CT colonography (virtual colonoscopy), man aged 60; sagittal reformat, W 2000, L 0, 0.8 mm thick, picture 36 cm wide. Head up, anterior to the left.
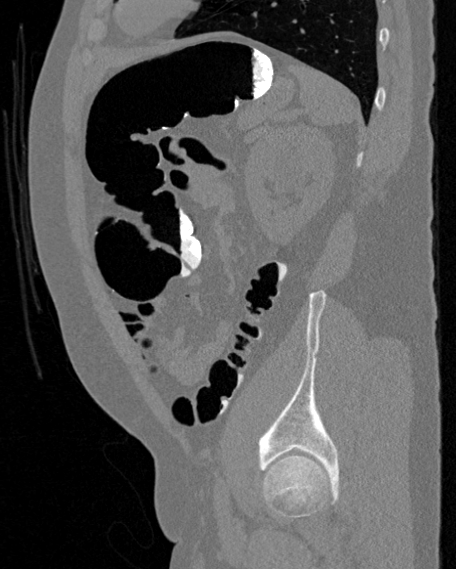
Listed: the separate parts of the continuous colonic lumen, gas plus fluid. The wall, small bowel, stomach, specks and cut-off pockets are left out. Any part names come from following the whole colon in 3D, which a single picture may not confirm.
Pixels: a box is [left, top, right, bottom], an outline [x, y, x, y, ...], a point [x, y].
Position: supine (lying on the back), as the fluid layers on the back side.
The plane lies 8 cm left of the midline. 6 separate pieces of colon lumen.
Colonic loop at outline [206, 42, 255, 48, 270, 60, 271, 85, 256, 98, 235, 94, 238, 106, 230, 112, 195, 117, 186, 111, 174, 126, 129, 134, 132, 141, 155, 147, 154, 167, 162, 171, 163, 182, 150, 193, 173, 195, 173, 206, 191, 223, 201, 258, 189, 274, 170, 276, 154, 297, 128, 298, 108, 285, 98, 265, 95, 240, 106, 219, 133, 225, 150, 251, 179, 253, 152, 234, 143, 211, 118, 204, 92, 172, 86, 158, 91, 107, 103, 86, 133, 65]: 5.5 cm wide, about 10% fluid, contrast-tagged, about 1240 HU, up to 20 mm deep, fluid at [251, 48, 272, 98], [233, 98, 238, 109] and [177, 210, 201, 276]. Colonic loop at [172, 397, 193, 425]: 1.5 cm wide, gas only. Colonic loop at outline [219, 360, 224, 360, 227, 366, 235, 370, 235, 386, 229, 396, 224, 394, 219, 397, 227, 398, 226, 408, 222, 412, 217, 412, 213, 419, 201, 422, 197, 408, 197, 396, 200, 389, 211, 386, 210, 371]: 2.1 cm wide, fluid fills about 5%, tagged bright, near 580 HU, up to 9 mm deep, fluid at [218, 398, 228, 412]. Colonic loop at [228, 353, 244, 366]: 0.6 cm wide, gas only. Colonic loop at [240, 322, 257, 336]: 0.6 cm wide, gas-filled; some tagged residue lies along the wall. Colonic loop at outline [272, 263, 284, 264, 286, 271, 280, 281, 274, 284, 275, 294, 267, 297, 270, 301, 270, 306, 266, 309, 257, 306, 255, 310, 258, 311, 258, 313, 252, 311, 252, 303, 246, 298, 248, 291, 253, 289, 251, 280, 254, 279, 258, 281, 261, 278, 259, 270, 267, 264]: 1.6 cm wide, fluid fills about 15%, tagged (670 HU), up to 9 mm deep, fluid at [276, 263, 286, 282].